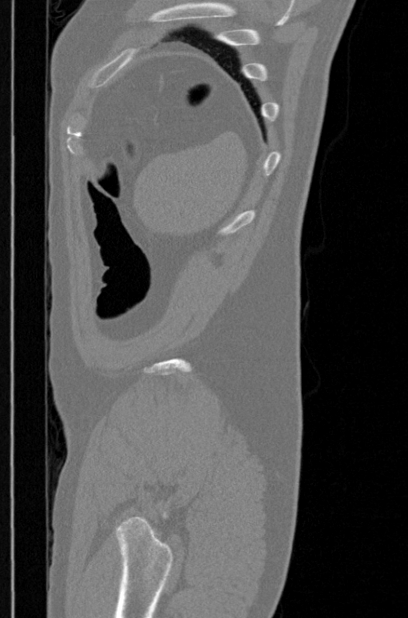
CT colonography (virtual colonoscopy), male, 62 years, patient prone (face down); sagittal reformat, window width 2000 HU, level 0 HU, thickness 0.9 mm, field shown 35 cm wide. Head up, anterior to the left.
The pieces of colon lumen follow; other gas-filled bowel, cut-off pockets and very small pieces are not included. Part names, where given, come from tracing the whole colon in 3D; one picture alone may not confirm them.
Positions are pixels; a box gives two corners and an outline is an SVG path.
The plane lies 15 cm left of the midline. The open lumen of the colon shows in 3 places.
Colon at outline M88 182L113 203L119 221L144 255L149 271L148 288L143 298L124 312L106 317L98 315L97 299L107 286L103 276L110 267L104 264L101 246L94 233L98 220Z: 3.6 cm wide, filled with gas. Colon at outline M111 166L115 168L116 172L115 173L118 185L117 196L110 194L99 183V181L110 174Z: 1.3 cm wide, filled with gas. Colon at x1=190 y1=86 x2=207 y2=102: 1.0 cm wide, gas only.